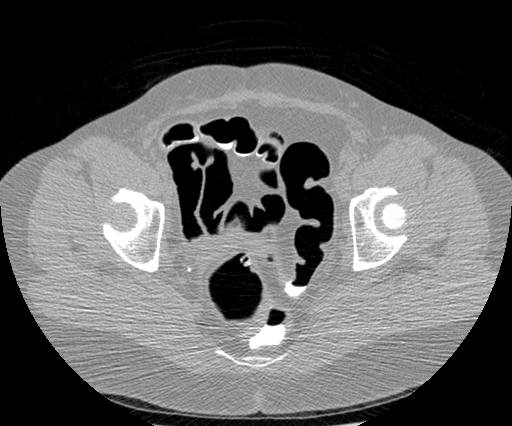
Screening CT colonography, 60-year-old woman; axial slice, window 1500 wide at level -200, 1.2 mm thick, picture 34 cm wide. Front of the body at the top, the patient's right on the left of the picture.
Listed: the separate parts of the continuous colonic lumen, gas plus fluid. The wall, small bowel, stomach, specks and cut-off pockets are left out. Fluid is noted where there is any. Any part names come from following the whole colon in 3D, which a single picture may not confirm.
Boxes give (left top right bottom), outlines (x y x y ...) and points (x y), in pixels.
The fluid lies against the back wall of the bowel, so the patient is supine.
Level: about 12 cm below the iliac crests. 3 separate pieces of colon lumen.
| Part | Side | Place | Width | Content |
| --- | --- | --- | --- | --- |
| rectum | near the midline | (210 254 261 318) | 3.1 cm | gas |
| upper rectum or lowest sigmoid colon | near the midline | (266 310 284 344) | 1.2 cm | about 65% fluid, contrast-tagged, about 1280 HU, up to 15 mm deep, fluid at (266 323 283 344) |
| sigmoid colon | on the patient's left | outline (301 142 315 145 327 160 327 175 317 179 308 176 302 187 308 190 319 186 330 197 332 229 330 237 318 244 321 260 311 269 305 288 299 294 291 295 291 285 297 278 296 265 306 263 295 245 296 232 302 226 317 229 321 225 314 217 302 217 289 203 280 171 286 150) | 2.4 cm | a little fluid, tagged (1220 HU), up to 8 mm deep, fluid at (291 284 305 295) |
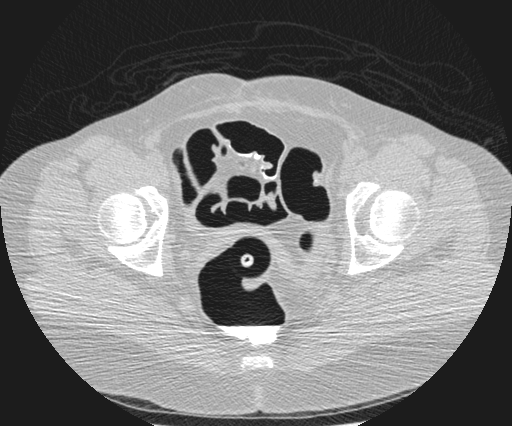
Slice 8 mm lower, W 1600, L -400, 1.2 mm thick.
3 separate pieces of colon lumen.
| Part | Side | Place | Width | Content |
| --- | --- | --- | --- | --- |
| rectum near the sigmoid colon | near the midline | outline (244 238 261 241 269 253 265 269 257 275 241 276 239 283 247 292 264 284 270 287 283 312 283 322 270 342 253 344 248 338 219 328 203 308 201 270) | 3.3 cm | about 15% fluid, tagged (1130 HU), up to 15 mm deep, fluid at (217 323 280 344) |
| sigmoid colon | on the patient's left | (281 148 328 220) | 2.2 cm | gas |
| sigmoid colon | on the patient's left | (300 234 310 249) | 0.6 cm | gas |
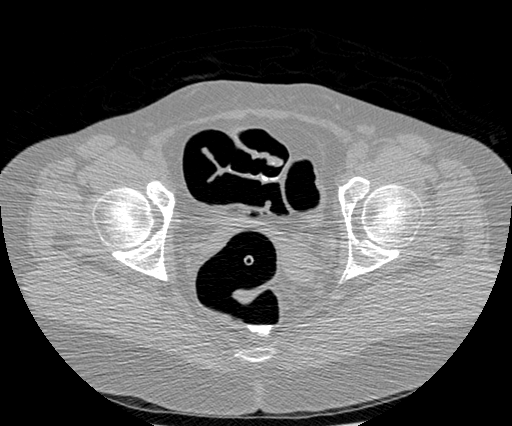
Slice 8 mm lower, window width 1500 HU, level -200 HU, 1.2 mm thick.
Colon lumen: 2 pieces.
| Part | Side | Place | Width | Content |
| --- | --- | --- | --- | --- |
| rectum | near the midline | outline (245 232 261 234 271 243 275 270 262 283 236 288 229 296 247 307 269 290 276 299 277 321 266 333 252 331 243 325 243 318 207 306 198 298 196 281 200 268 234 236) | 3.5 cm | 5% of it is fluid, tagged bright, near 1020 HU, up to 8 mm deep, fluid at (243 322 275 333) |
| sigmoid colon | on the patient's left | (285 160 318 209) | 2.1 cm | gas |